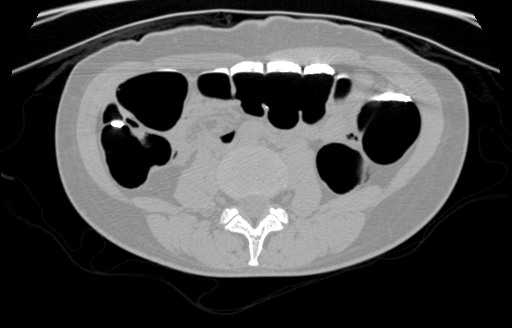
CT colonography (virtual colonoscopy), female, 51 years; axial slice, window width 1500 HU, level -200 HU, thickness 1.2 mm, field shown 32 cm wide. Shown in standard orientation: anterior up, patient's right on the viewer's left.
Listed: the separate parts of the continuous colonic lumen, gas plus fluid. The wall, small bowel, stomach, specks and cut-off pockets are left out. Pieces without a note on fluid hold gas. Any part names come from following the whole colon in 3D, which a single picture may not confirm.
Positions are pixels; a box gives two corners and an outline is an SVG path.
The fluid lies against the anterior wall of the bowel, so the patient is prone (face down).
Level: about 4 cm above the top of the iliac crests. The open lumen of the colon shows in 6 places.
1. Ascending colon, on the patient's right: outline M108 125L113 133L126 126L130 135L144 147L149 146L146 138L149 134L163 138L170 148L168 159L163 164L151 165L145 179L137 186L127 187L120 184L110 171L102 143V132Z; 2.6 cm wide; gas-filled; some tagged residue lies along the wall.
2. Transverse colon near the hepatic flexure, on the patient's right: x1=117 y1=72 x2=186 y2=130; 3.4 cm wide.
3. Transverse colon, across the midline: x1=198 y1=61 x2=333 y2=128; 3.1 cm wide; about 20% fluid, tagged bright, near 820 HU, up to 11 mm deep, fluid at x1=211 y1=61 x2=333 y2=77.
4. Descending colon, on the patient's left: x1=317 y1=143 x2=359 y2=193; 2.5 cm wide.
5. Transverse colon, on the patient's left: x1=335 y1=74 x2=350 y2=96; 0.8 cm wide; a trace of fluid.
6. Transverse colon, on the patient's left: x1=358 y1=92 x2=419 y2=163; 3.1 cm wide; about 10% fluid, tagged bright, near 1660 HU, up to 8 mm deep, fluid at x1=367 y1=92 x2=411 y2=104.
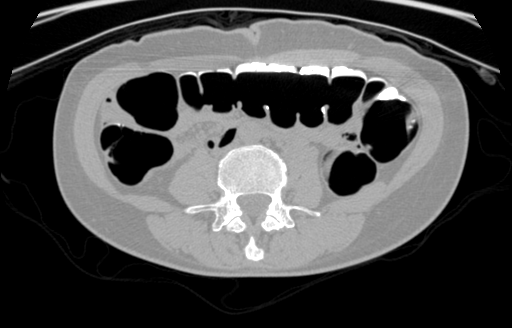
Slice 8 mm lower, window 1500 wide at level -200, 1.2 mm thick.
4 separate pieces of colon lumen.
1. Ascending colon, on the patient's right: outline M110 126L164 137L171 145V155L165 162L150 167L139 181L133 184L125 183L109 166V163L117 162L114 156L109 154L119 140L104 149L102 146V132Z; 2.5 cm wide.
2. Transverse colon near the hepatic flexure, on the patient's right: x1=117 y1=73 x2=177 y2=130; 3.0 cm wide.
3. Transverse colon, across the midline: outline M251 62L296 69L343 66L380 78L383 89L392 87L406 99L405 132L408 138L416 125L415 133L387 161L371 154L373 146L362 142L361 132L379 93L364 100L366 80L344 121H329L325 103L315 126L303 123L298 111L292 125L280 126L265 103L264 116L258 117L239 99L227 111L213 110L211 103L196 108L185 100L184 73Z; 3.0 cm wide; about 15% fluid, tagged (890 HU), fluid at outline M251 62L275 63L293 66L296 69L311 65L329 69L343 66L360 71L368 78H380L382 82L371 81L368 83L365 80L364 83L362 78L356 76H339L332 80L320 75L292 77L293 75L290 73L286 76L250 72L240 73L236 78L235 76L232 79L233 77L230 74L214 70L220 68L234 69L241 64Z, x1=188 y1=70 x2=206 y2=77 and x1=377 y1=87 x2=406 y2=102.
4. Descending colon, on the patient's left: x1=329 y1=152 x2=375 y2=194; 2.2 cm wide.
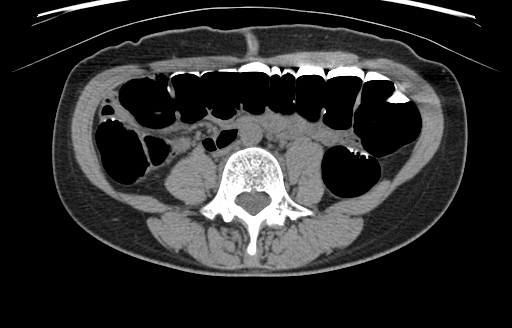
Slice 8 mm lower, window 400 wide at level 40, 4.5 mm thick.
The open lumen of the colon shows in 5 places.
1. Ascending colon, on the patient's right: outline M109 120L120 124L121 135L132 133L135 136L146 163L141 174L131 163L122 159L117 161L116 164L121 166L131 177L129 181L119 180L113 176L106 168L103 160V152L98 144L97 134L101 126Z; 1.7 cm wide.
2. Transverse colon, on the patient's right: outline M146 79L154 86L164 102L163 106L149 110L144 115L155 118L159 122V125H149L141 122L121 99V91L124 86L132 81L140 82Z; 2.0 cm wide.
3. Ascending colon, on the patient's right: x1=149 y1=140 x2=165 y2=162; 0.8 cm wide.
4. Transverse colon, across the midline: outline M251 63L293 72L304 66L324 73L353 67L385 76L392 89L378 107L395 94L404 96L417 111L418 131L375 155L363 140L379 124L377 117L362 134L354 126L363 103L362 80L349 125L340 128L324 121V105L314 115L299 111L295 76L290 110L271 106L268 75L266 102L258 111L239 101L228 117L213 114L207 105L193 121L182 117L174 73L196 72L200 81L206 73Z; 2.6 cm wide; 15% of it is fluid, contrast-tagged, about 750 HU, fluid at outline M251 63H260L270 69L277 68L280 71L289 70L293 72H297L304 66L318 68L324 73L340 67H353L364 73L373 72L385 76L390 79V82L376 80L365 83L354 76L334 77L328 80L317 76L305 75L298 78L294 76L293 79L288 74L283 76L274 75L272 77L262 72L235 73L229 71Z and x1=389 y1=94 x2=409 y2=105.
5. Descending colon, on the patient's left: x1=323 y1=147 x2=379 y2=195; 2.5 cm wide.